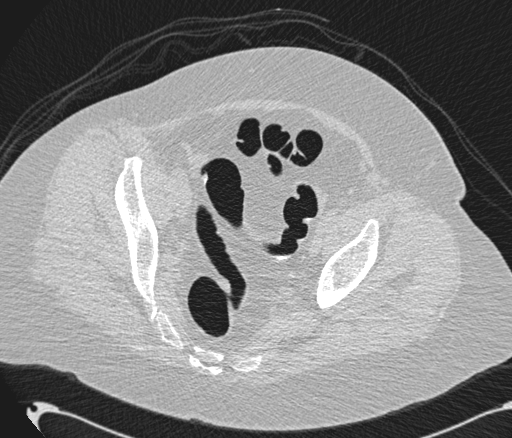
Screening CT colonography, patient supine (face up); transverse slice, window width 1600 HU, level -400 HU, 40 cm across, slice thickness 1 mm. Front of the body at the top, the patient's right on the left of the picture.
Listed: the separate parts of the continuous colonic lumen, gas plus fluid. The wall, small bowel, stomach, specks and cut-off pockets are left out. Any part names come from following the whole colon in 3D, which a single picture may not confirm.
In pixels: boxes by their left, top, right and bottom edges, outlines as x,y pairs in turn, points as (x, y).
Height: about 9 cm below the top of the iliac crests. 4 separate pieces of colon lumen.
Upper rectum or lowest sigmoid colon at (l=188, t=277, r=228, b=336): 2.8 cm wide, gas-filled, no fluid. Upper rectum or lowest sigmoid colon at outline (200,208,203,208,210,215,210,220,215,227,214,232,221,239,219,241,224,245,223,250,228,256,228,260,235,266,236,271,243,279,242,294,235,296,240,298,236,305,230,298,235,296,232,293,233,288,230,280,221,274,213,263,197,231,197,213): 1.4 cm wide, no fluid. Sigmoid colon, near the midline, at outline (215,159,228,160,235,166,239,175,239,187,243,196,241,220,237,226,219,213,207,191,208,172,204,169,202,172,202,169): 2.5 cm wide, no fluid. Sigmoid colon, on the patient's left, at outline (301,185,308,186,312,190,316,200,316,211,313,216,301,218,301,222,306,225,306,232,304,236,295,239,296,248,293,252,288,252,287,258,278,259,275,257,274,252,269,251,268,247,279,245,282,239,285,238,282,235,285,234,283,232,289,228,289,225,284,216,284,207,289,198,292,197,296,200,300,198,297,189): 1.6 cm wide, about 5% fluid, contrast-tagged, about 370 HU, up to 5 mm deep, fluid at (l=275, t=253, r=288, b=259).